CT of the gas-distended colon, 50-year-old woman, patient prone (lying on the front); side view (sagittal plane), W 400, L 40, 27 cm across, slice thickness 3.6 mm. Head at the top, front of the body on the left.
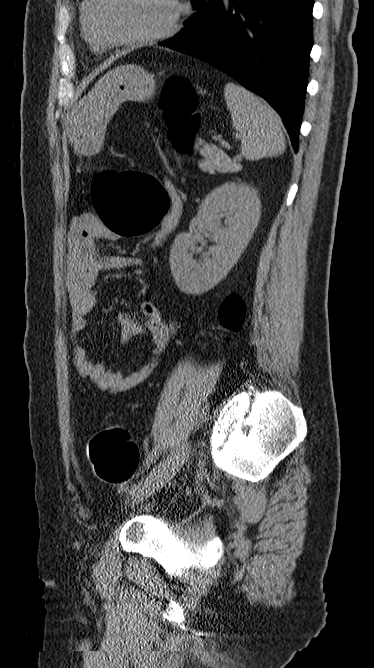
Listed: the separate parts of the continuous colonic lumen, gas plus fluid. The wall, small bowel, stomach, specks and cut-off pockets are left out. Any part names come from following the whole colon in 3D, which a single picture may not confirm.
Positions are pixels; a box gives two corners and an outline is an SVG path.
The plane lies 5 cm left of the midline. 4 separate pieces of colon lumen.
Sigmoid colon at x1=90 y1=430 x2=137 y2=481: 2.8 cm wide, gas-filled, no fluid. Transverse colon at x1=92 y1=173 x2=167 y2=235: 4.0 cm wide, filled with gas. Descending colon running into the left colic (splenic) flexure at outline M176 81L182 82L192 95L193 107L187 117L197 118L194 130L185 140H180L172 133L163 103L168 90Z: 2.0 cm wide, gas-filled, no fluid. Descending colon at x1=223 y1=300 x2=242 y2=327: 1.4 cm wide, filled with gas.